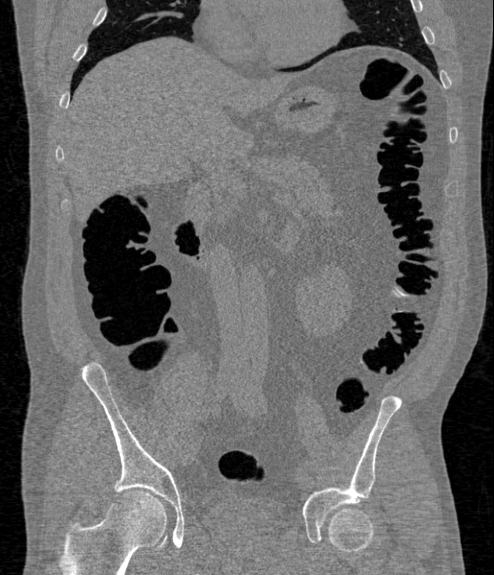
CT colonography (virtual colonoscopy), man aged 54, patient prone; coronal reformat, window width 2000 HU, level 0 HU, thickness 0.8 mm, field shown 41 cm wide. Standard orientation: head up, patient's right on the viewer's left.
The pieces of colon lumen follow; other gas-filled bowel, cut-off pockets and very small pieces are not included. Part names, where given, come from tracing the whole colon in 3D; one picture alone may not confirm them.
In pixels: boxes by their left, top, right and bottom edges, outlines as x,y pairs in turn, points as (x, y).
Colon lumen: 11 pieces.
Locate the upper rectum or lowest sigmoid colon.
Near the midline, (l=219, t=451, r=262, b=479), 2.2 cm wide, no fluid.
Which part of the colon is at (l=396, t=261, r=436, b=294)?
Descending colon, 1.8 cm wide, gas-filled; some tagged residue lies along the wall.
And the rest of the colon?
Right colic (hepatic) flexure running into the ascending colon, on the patient's right, (l=83, t=195, r=170, b=345), 4.5 cm wide, gas-filled, no fluid.
Cecum-ascending junction, on the patient's right, (l=129, t=342, r=165, b=370), 2.0 cm wide, gas-filled, no fluid.
Junction of the sigmoid and descending colon, on the patient's left, (l=337, t=379, r=367, b=412), 2.0 cm wide, gas only.
Left colic (splenic) flexure, on the patient's left, outline (382,59,397,63,405,68,406,71,400,81,388,91,387,95,381,98,371,99,362,93,360,84,365,79,368,65,375,60), 2.5 cm wide, gas-filled, no fluid.
Descending colon near the sigmoid colon, on the patient's left, outline (397,313,413,313,419,319,414,320,413,323,415,325,421,324,423,327,413,330,416,333,421,333,420,337,416,345,409,348,408,353,403,352,403,361,391,372,386,371,385,365,376,371,372,370,364,360,363,355,369,349,374,350,378,347,380,340,387,337,387,332,390,333,397,344,403,343,402,337,399,335,402,333,401,329,393,327,397,325,397,322,392,318,392,315), 2.1 cm wide, gas only.
Descending colon near the left colic (splenic) flexure, on the patient's left, outline (410,119,422,125,417,130,425,139,410,137,413,144,405,146,418,148,411,152,421,153,422,162,405,163,418,174,399,185,418,186,418,193,407,198,420,203,417,211,422,214,414,220,432,224,422,231,431,247,402,250,400,244,408,236,396,237,393,231,403,225,392,225,387,204,378,198,393,187,381,186,383,165,377,155,386,150,382,143,394,144,395,136,384,134,389,124,400,128), 2.3 cm wide, no fluid.
Left colic (splenic) flexure, on the patient's left, (l=404, t=75, r=422, b=93), 0.9 cm wide, no fluid.
Descending colon running into the left colic (splenic) flexure, on the patient's left, outline (418,92,421,92,425,96,425,98,423,101,416,103,411,107,423,107,425,109,421,113,412,112,409,109,406,109,407,108,404,106,406,102,410,100), 0.8 cm wide, gas-filled, no fluid.
Descending colon, on the patient's left, (l=407, t=254, r=427, b=261), 0.6 cm wide, gas-filled, no fluid.